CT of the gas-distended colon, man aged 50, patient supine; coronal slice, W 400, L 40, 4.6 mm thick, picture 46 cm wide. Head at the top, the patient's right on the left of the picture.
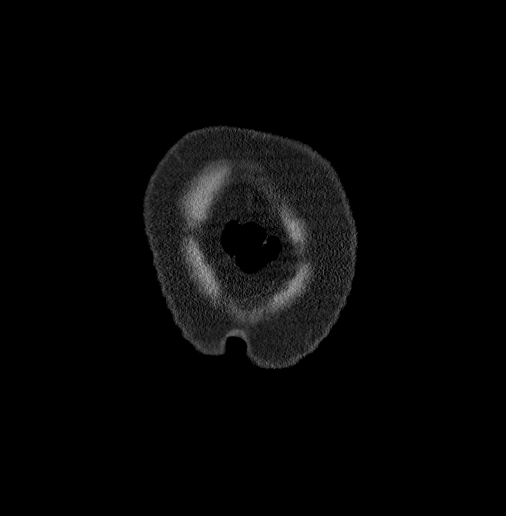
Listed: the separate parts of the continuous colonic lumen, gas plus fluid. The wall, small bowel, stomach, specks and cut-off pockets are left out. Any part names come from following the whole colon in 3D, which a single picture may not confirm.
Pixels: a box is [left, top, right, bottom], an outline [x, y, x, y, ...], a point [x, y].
The open lumen of the colon shows in one place.
1. Transverse colon, near the midline: outline [245, 229, 262, 234, 262, 240, 258, 247, 259, 250, 266, 246, 270, 240, 273, 244, 274, 250, 271, 254, 268, 257, 258, 259, 255, 264, 246, 264, 243, 262, 241, 255, 228, 246, 227, 238, 230, 234, 237, 230]; 2.4 cm wide; gas-filled, no fluid.